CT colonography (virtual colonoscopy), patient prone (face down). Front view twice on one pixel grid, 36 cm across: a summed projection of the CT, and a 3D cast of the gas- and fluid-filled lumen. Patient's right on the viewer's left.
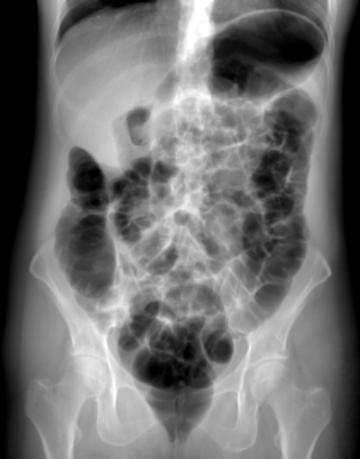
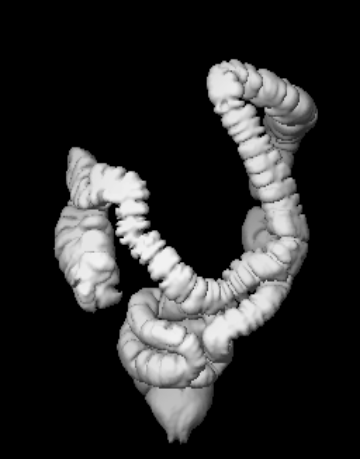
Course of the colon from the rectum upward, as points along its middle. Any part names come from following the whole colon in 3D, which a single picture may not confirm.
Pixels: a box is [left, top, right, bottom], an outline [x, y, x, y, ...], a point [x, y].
Rectum: [183, 434], [194, 401], [167, 383], [155, 372].
Rectosigmoid region: [155, 372], [182, 352], [196, 335].
Sigmoid colon: [196, 335], [212, 310], [179, 302], [147, 301], [139, 318], [161, 336], [193, 353], [167, 370], [136, 361], [131, 333], [159, 335], [175, 353], [199, 378], [213, 361], [220, 348], [217, 340], [247, 319], [270, 297], [278, 273], [284, 265].
Junction of the sigmoid and descending colon: [284, 265], [286, 235], [254, 246], [256, 231].
Descending colon: [256, 231], [282, 204], [262, 186], [276, 162], [285, 128], [299, 114], [281, 100], [276, 95].
Splenic flexure: [276, 95], [243, 76], [219, 89], [221, 98].
Transverse colon: [221, 98], [245, 129], [261, 164], [278, 201], [292, 238], [269, 266], [237, 284], [203, 298], [174, 277], [146, 248], [131, 214], [112, 186], [93, 196].
Hepatic flexure: [93, 196], [84, 171], [88, 182], [92, 196].
Ascending colon: [92, 196], [92, 204].
Upper cecum or lowest ascending colon: [92, 204], [86, 233].
Cecum: [86, 233], [91, 238], [97, 229].
Centerline length 202 cm. It holds 1,780 mL of gas and 30 mL of fluid. Widest in the rectum, 4.2 cm. Above the iliac crests, the splenic flexure rises 16 cm and the hepatic flexure 6 cm. The transverse colon reaches down to 6 cm below the iliac crests.